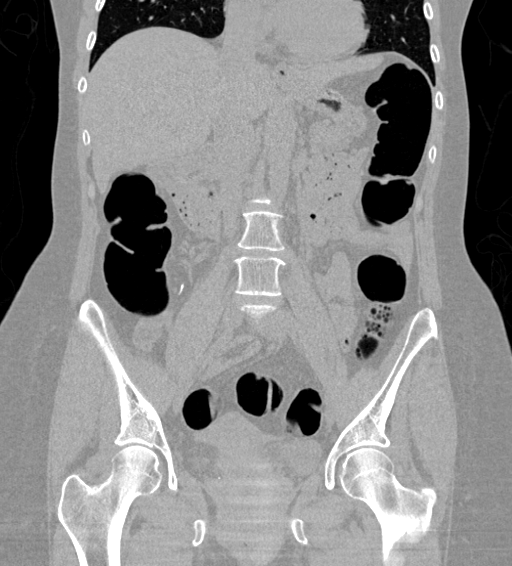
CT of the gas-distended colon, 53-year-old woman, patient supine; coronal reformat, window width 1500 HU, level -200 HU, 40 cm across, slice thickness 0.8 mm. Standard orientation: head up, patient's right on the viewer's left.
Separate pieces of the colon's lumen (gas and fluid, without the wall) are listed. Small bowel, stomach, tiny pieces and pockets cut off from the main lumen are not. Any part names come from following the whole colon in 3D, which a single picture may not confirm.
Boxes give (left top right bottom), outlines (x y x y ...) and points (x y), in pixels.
The open lumen of the colon shows in 9 places.
1. Right colic (hepatic) flexure running into the ascending colon, on the patient's right: (104 175 170 314); 3.8 cm wide; a trace of fluid.
2. Sigmoid colon, on the patient's right: (183 390 210 429); 2.1 cm wide; filled with gas.
3. Sigmoid colon, near the midline: (237 374 267 415); 2.3 cm wide; no fluid.
4. Sigmoid colon, near the midline: (272 382 281 409); 0.6 cm wide; no fluid.
5. Sigmoid colon, on the patient's left: (287 389 320 434); 1.7 cm wide; gas-filled, no fluid.
6. Descending colon, on the patient's left: (358 255 404 301); 3.4 cm wide; no fluid.
7. Junction of the sigmoid and descending colon, on the patient's left: (361 339 375 353); 0.7 cm wide; gas-filled, no fluid.
8. Descending colon, on the patient's left: (362 180 414 224); 2.9 cm wide; gas only.
9. Descending colon running into the left colic (splenic) flexure, on the patient's left: (365 63 431 175); 3.5 cm wide; no fluid.